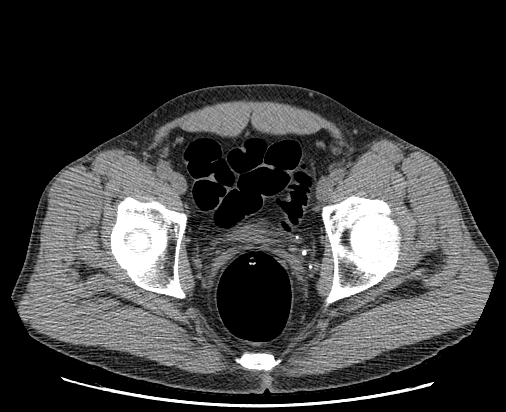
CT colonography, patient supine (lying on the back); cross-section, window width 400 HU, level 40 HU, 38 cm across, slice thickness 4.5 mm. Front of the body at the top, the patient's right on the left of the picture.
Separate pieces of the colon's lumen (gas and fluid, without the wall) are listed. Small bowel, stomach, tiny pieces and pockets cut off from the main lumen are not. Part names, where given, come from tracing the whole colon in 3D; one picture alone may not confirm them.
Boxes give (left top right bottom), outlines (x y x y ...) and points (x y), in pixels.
The slice lies about 14 cm below the top of the iliac crests. The open lumen of the colon shows in 2 places.
1. Rectum, near the midline: (218 253 289 340); 5.3 cm wide; filled with gas.
2. Sigmoid colon, on the patient's left: outline (295 187 300 189 302 194 305 196 305 203 298 200 296 201 301 210 300 216 295 214 292 215 296 223 294 223 290 219 291 215 284 207 284 205 290 204 295 200 292 193 299 192); 0.8 cm wide; filled with gas.